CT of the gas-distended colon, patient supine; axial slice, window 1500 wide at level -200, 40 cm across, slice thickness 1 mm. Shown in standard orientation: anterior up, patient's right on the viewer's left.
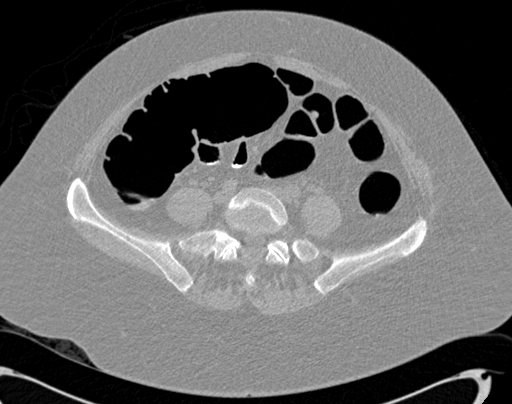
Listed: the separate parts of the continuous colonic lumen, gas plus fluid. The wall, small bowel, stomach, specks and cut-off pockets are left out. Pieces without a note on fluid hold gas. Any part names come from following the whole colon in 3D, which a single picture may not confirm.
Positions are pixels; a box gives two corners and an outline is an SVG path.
Level: about 2 cm below the iliac crests. 5 separate pieces of colon lumen.
| Part | Side | Place | Width |
| --- | --- | --- | --- |
| cecum near the ascending colon | on the patient's right | outline M249 63L269 68L272 77L284 87V111L268 128L228 141L199 139L193 127V157L173 174L167 188L158 196L125 190L122 195L138 201L126 202L108 177L104 162L111 159L106 152L114 138L120 135L130 142L133 139L123 128L134 111H148L145 98L160 85L167 93L164 83L169 85L171 79L187 80L202 74L210 78L211 72Z | 5.4 cm |
| sigmoid colon | near the midline | x1=256 y1=140 x2=314 y2=177 | 2.6 cm |
| sigmoid colon | on the patient's left | x1=336 y1=96 x2=366 y2=129 | 2.0 cm |
| sigmoid colon | on the patient's left | x1=349 y1=120 x2=383 y2=160 | 2.4 cm |
| junction of the sigmoid and descending colon | on the patient's left | x1=359 y1=172 x2=399 y2=212 | 2.9 cm |